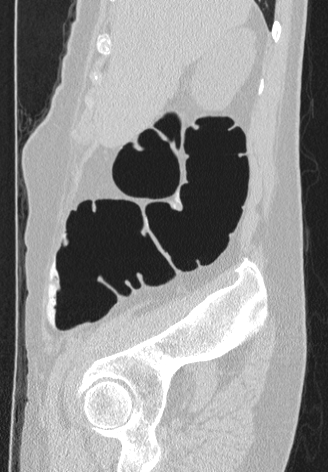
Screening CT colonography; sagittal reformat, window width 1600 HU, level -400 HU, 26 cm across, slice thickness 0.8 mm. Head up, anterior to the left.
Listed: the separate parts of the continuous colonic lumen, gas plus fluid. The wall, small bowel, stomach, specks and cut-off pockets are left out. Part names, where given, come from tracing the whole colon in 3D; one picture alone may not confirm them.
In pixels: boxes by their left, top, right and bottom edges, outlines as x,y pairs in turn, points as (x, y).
Patient prone: fluid settles along the front wall.
The plane lies 7 cm right of the midline. Colon lumen: 4 pieces.
Cecum near the ascending colon at outline (98,200,123,200,137,205,142,219,139,232,144,238,148,234,174,274,164,283,150,285,137,271,140,286,135,288,125,279,123,283,130,289,126,295,98,274,96,281,110,290,116,301,92,322,88,319,67,329,53,327,48,318,49,286,59,281,60,275,50,269,57,262,61,247,69,244,67,220,85,201,91,202,91,211,95,213): 5.1 cm wide, fluid fills about 5%, tagged bright, near 340 HU, up to 10 mm deep, fluid at (l=50, t=264, r=58, b=275) and (l=48, t=281, r=60, b=327). Transverse colon running into the right colic (hepatic) flexure at (l=113, t=129, r=179, b=198): 3.9 cm wide, gas only. Ascending colon near the right colic (hepatic) flexure at outline (208,117,227,117,233,123,226,129,238,127,244,134,245,152,237,156,247,159,246,195,224,249,211,262,201,264,196,258,194,268,183,270,175,265,150,228,146,207,159,202,168,204,172,210,183,210,180,190,189,182,186,161,190,156,184,147,186,130,198,130,196,121): 4.7 cm wide, gas-filled, no fluid. Right colic (hepatic) flexure at outline (167,114,174,114,179,121,180,127,178,147,176,145,176,141,174,138,171,140,154,125): 1.5 cm wide, gas-filled, no fluid.